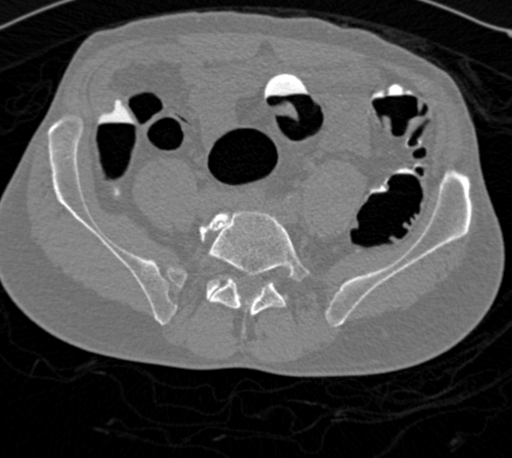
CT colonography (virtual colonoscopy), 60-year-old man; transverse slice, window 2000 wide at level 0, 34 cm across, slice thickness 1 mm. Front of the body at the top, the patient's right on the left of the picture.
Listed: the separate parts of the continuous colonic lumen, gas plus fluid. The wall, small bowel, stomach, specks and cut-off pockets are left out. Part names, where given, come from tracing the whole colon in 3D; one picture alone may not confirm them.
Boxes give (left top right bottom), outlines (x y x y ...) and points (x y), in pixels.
Patient prone (face down): fluid settles along the front wall.
The slice lies about 3 cm below the top of the iliac crests. 5 separate pieces of colon lumen.
Cecum, on the patient's right, at (97 101 134 177): 2.4 cm wide, fluid fills about 25%, tagged (820 HU), up to 16 mm deep, fluid at (97 101 133 125). Sigmoid colon, near the midline, at (208 129 276 183): 3.5 cm wide, filled with gas. Sigmoid colon, on the patient's left, at outline (282 74 292 75 299 79 313 105 318 106 321 113 322 119 317 129 300 139 290 138 281 129 277 120 277 117 287 117 297 123 300 118 295 105 288 99 282 99 275 104 270 104 267 100 267 83 273 77): 1.7 cm wide, fluid fills about 35%, tagged (990 HU), up to 16 mm deep, fluid at (267 74 308 98). Junction of the sigmoid and descending colon, on the patient's left, at outline (395 175 413 176 421 190 418 212 408 218 409 223 405 220 401 223 406 232 400 237 390 234 387 238 389 241 378 244 366 246 354 242 351 231 359 228 357 215 368 201 370 191 383 186 387 193 390 188 388 182): 2.7 cm wide, under 5% fluid, tagged (680 HU), up to 6 mm deep, fluid at (370 186 386 194). Sigmoid colon, on the patient's left, at outline (392 85 398 85 404 90 411 92 416 100 417 113 407 119 402 134 398 135 392 131 391 117 388 114 379 115 373 104 374 94 379 91 385 91): 2.0 cm wide, 25% of it is fluid, contrast-tagged, about 870 HU, fluid at (373 85 412 100).